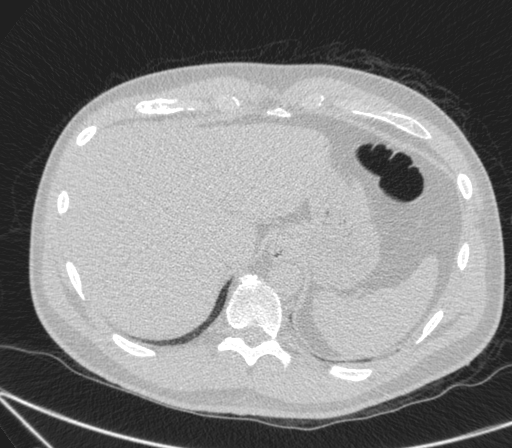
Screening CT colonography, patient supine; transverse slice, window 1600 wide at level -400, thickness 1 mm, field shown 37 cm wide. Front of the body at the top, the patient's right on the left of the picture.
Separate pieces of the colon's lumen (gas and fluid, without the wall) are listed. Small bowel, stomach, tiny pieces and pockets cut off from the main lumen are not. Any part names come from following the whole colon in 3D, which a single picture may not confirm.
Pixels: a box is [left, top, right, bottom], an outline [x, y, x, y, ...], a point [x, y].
The slice lies about 22 cm above the top of the iliac crests. The open lumen of the colon shows in one place.
1. Splenic flexure, on the patient's left: outline [366, 145, 370, 145, 370, 151, 376, 146, 383, 146, 391, 153, 387, 158, 390, 161, 398, 153, 409, 158, 411, 162, 407, 168, 416, 168, 422, 179, 422, 187, 418, 195, 405, 200, 386, 192, 380, 185, 383, 176, 369, 169, 360, 160, 358, 152, 362, 146]; 2.3 cm wide; gas only.